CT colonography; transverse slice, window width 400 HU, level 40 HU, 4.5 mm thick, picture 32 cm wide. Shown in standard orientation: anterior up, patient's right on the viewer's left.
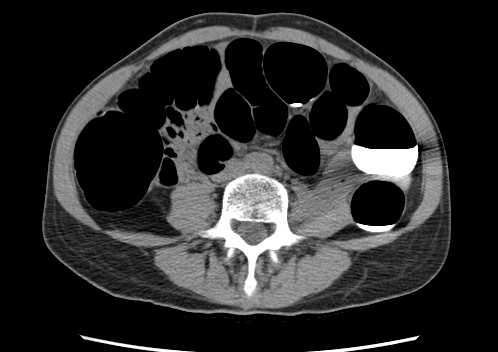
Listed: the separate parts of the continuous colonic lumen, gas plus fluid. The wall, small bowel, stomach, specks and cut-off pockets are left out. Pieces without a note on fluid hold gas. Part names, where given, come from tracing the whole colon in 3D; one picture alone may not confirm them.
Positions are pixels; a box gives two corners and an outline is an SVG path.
Patient supine: fluid settles along the posterior wall.
Level: about 2 cm above the iliac crests. The open lumen of the colon shows in 6 places.
1. Ascending colon near the cecum, on the patient's right: x1=75 y1=113 x2=161 y2=208; 4.7 cm wide.
2. Upper cecum or lowest ascending colon, on the patient's right: outline M131 91L143 94L159 107L162 112V120L157 126L136 117L120 106L121 97Z; 1.5 cm wide.
3. Transverse colon, on the patient's right: x1=143 y1=48 x2=217 y2=106; 3.1 cm wide.
4. Transverse colon, on the patient's left: x1=265 y1=43 x2=325 y2=106; 3.5 cm wide; a trace of fluid.
5. Descending colon, on the patient's left: x1=352 y1=182 x2=402 y2=230; 3.0 cm wide; fluid fills about 10%, tagged (1080 HU), up to 6 mm deep, fluid at x1=358 y1=221 x2=392 y2=230.
6. Transverse colon, on the patient's left: x1=355 y1=107 x2=416 y2=175; 3.4 cm wide; 45% of it is fluid, tagged (1480 HU), up to 20 mm deep, fluid at x1=355 y1=145 x2=416 y2=175.